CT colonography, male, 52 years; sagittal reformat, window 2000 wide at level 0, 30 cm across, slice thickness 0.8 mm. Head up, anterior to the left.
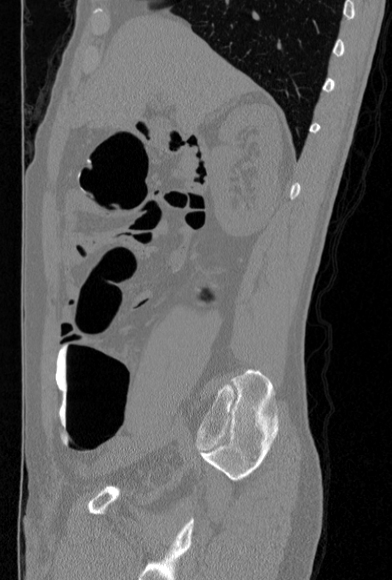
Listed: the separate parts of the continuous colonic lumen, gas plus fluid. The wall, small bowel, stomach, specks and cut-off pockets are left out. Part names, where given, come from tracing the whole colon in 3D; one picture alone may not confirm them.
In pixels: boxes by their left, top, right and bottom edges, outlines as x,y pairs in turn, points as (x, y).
Position: prone (lying on the front), as the fluid layers on the front side.
The plane lies 5 cm right of the midline. 3 separate pieces of colon lumen.
Cecum at (l=56, t=345, r=128, b=449): 4.9 cm wide, about 15% fluid, tagged bright, near 1030 HU, up to 11 mm deep, fluid at (l=56, t=345, r=69, b=445). Sigmoid colon at outline (115,248,128,250,134,257,135,268,131,275,118,282,104,279,107,284,119,289,121,300,104,329,85,332,76,323,81,289,104,255): 3.0 cm wide, gas only. Transverse colon at (l=80, t=132, r=147, b=208): 4.2 cm wide, gas, with bright residue at its wall.